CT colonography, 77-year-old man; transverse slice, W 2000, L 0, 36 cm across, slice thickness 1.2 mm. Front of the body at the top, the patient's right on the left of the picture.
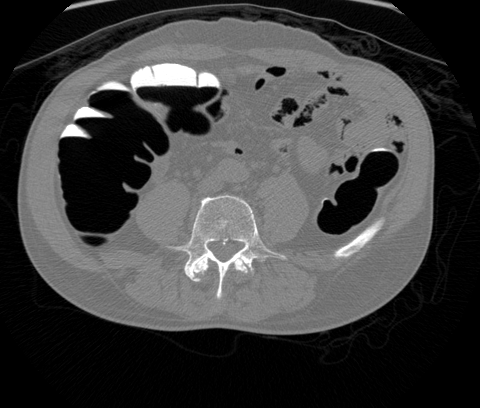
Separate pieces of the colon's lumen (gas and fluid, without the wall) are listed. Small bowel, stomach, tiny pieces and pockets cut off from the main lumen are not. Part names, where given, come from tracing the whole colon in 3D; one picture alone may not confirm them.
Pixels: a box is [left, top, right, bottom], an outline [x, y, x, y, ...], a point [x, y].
Position: prone, as the fluid layers on the front side.
Height: at the top of the iliac crests. The open lumen of the colon shows in 4 places.
1. Ascending colon, on the patient's right: outline [132, 77, 133, 89, 126, 90, 129, 98, 160, 125, 168, 146, 158, 154, 143, 140, 152, 160, 135, 153, 132, 156, 148, 166, 150, 174, 139, 188, 121, 183, 124, 191, 135, 194, 137, 200, 118, 228, 110, 232, 79, 230, 66, 212, 68, 203, 58, 155, 61, 134, 67, 125, 74, 124, 85, 139, 91, 139, 89, 131, 76, 123, 76, 112, 88, 107, 104, 119, 112, 119, 110, 112, 90, 105, 90, 98, 107, 82, 130, 88]; 4.7 cm wide; fluid fills about 5%, tagged bright, near 1300 HU, up to 10 mm deep, fluid at [95, 82, 131, 93], [74, 107, 102, 120] and [61, 124, 84, 138].
2. Ascending colon, on the patient's right: [85, 237, 103, 245]; 0.6 cm wide; gas only.
3. Transverse colon, on the patient's right: outline [162, 63, 184, 65, 197, 73, 208, 72, 217, 79, 215, 94, 191, 107, 193, 112, 200, 113, 207, 120, 206, 131, 193, 133, 182, 127, 173, 131, 167, 123, 172, 107, 161, 100, 142, 98, 137, 92, 137, 70]; 3.2 cm wide; 45% of it is fluid, contrast-tagged, about 1100 HU, up to 20 mm deep, fluid at [136, 63, 218, 89].
4. Descending colon near the sigmoid colon, on the patient's left: outline [378, 147, 389, 150, 396, 158, 397, 168, 385, 183, 373, 188, 376, 195, 371, 209, 360, 221, 341, 233, 321, 229, 318, 216, 324, 202, 329, 201, 333, 206, 338, 204, 335, 198, 338, 188, 359, 176, 361, 164, 371, 150]; 2.7 cm wide; under 5% fluid, tagged bright, near 710 HU, up to 4 mm deep, fluid at [372, 147, 388, 151].